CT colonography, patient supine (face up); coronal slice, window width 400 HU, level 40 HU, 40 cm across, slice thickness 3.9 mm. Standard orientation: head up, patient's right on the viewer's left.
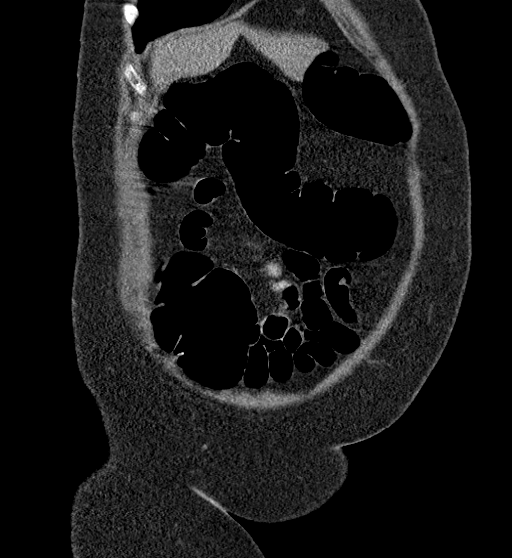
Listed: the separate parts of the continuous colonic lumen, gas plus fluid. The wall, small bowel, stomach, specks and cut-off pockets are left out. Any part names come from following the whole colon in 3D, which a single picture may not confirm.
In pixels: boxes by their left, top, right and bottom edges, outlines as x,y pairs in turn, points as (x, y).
The open lumen of the colon shows in 3 places.
| Part | Side | Place | Width | Content |
| --- | --- | --- | --- | --- |
| transverse colon running into the right colic (hepatic) flexure | across the midline | outline (241,63,268,74,268,84,280,83,293,101,296,142,282,174,294,172,298,185,289,194,298,190,300,199,306,185,319,184,331,192,332,204,346,189,369,192,372,208,383,198,393,229,382,251,368,257,363,248,354,249,353,258,335,261,261,228,244,206,223,153,224,145,242,142,228,122,222,141,196,140,202,151,181,173,164,179,149,175,141,159,145,136,155,131,172,142,156,126,160,114,168,113,195,136,166,107,169,91,207,83) | 4.9 cm | gas-filled, no fluid |
| cecum near the ascending colon | on the patient's right | (l=153, t=255, r=258, b=386) | 5.7 cm | filled with gas |
| transverse colon | on the patient's left | (l=304, t=65, r=405, b=142) | 4.7 cm | filled with gas |